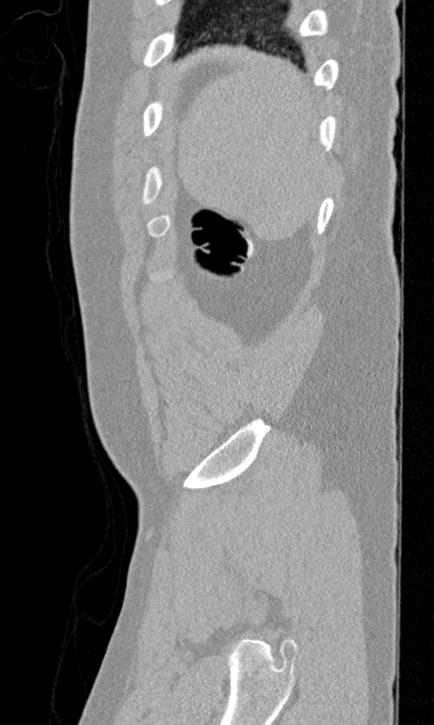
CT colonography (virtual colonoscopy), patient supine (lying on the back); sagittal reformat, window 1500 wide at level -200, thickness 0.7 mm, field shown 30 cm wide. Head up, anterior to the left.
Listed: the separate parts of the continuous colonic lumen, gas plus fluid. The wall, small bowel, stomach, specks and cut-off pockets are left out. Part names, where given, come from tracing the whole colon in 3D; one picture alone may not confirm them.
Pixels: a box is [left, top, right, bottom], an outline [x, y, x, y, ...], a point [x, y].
The plane lies 12 cm right of the midline. The open lumen of the colon shows in one place.
1. Ascending colon: outline [202, 210, 214, 212, 236, 224, 241, 229, 236, 229, 240, 236, 251, 240, 251, 254, 245, 257, 237, 254, 236, 257, 243, 261, 229, 262, 231, 266, 238, 267, 234, 272, 216, 273, 203, 267, 197, 260, 198, 249, 205, 254, 211, 252, 206, 247, 210, 244, 208, 240, 199, 245, 194, 243, 192, 238, 194, 231, 203, 229, 202, 226, 194, 226, 192, 221]; 2.2 cm wide; about 5% fluid, tagged (350 HU), up to 7 mm deep, fluid at [243, 237, 252, 255].